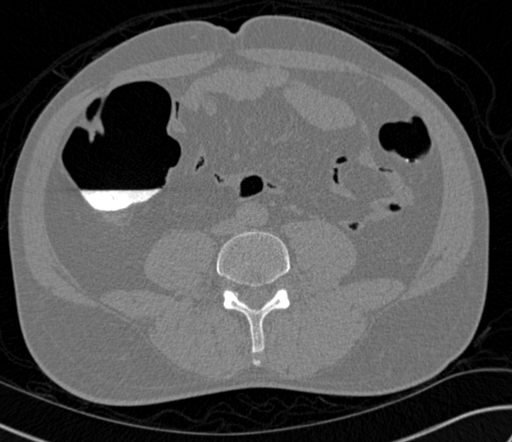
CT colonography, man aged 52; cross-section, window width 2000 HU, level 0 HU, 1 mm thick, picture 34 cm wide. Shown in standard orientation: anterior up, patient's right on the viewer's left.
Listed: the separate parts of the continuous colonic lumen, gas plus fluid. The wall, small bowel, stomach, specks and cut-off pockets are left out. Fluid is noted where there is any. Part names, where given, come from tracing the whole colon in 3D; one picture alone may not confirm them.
Pixels: a box is [left, top, right, bottom], an outline [x, y, x, y, ...], a point [x, y].
The fluid lies against the back wall of the bowel, so the patient is supine.
The slice lies about 1 cm above the iliac crests. Colon lumen: 3 pieces.
1. Cecum near the ascending colon, on the patient's right: [62, 82, 179, 210]; 5.1 cm wide; about 10% fluid, contrast-tagged, about 1200 HU, up to 16 mm deep, fluid at [82, 187, 158, 210].
2. Cecum-ascending junction, on the patient's right: [87, 99, 99, 119]; 0.6 cm wide.
3. Descending colon, on the patient's left: [379, 117, 429, 160]; 2.2 cm wide.